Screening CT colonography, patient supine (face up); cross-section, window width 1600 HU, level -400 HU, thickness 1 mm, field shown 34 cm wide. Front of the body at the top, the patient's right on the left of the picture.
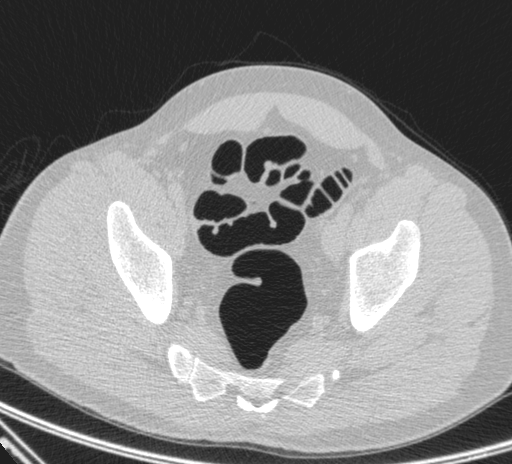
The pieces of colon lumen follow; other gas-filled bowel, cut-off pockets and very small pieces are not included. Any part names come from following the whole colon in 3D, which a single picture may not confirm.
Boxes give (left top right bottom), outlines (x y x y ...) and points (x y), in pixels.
Height: about 11 cm below the iliac crests. Colon lumen: 3 pieces.
| Part | Side | Place | Width | Content |
| --- | --- | --- | --- | --- |
| rectum near the sigmoid colon | near the midline | (220 251 306 368) | 4.2 cm | gas-filled, no fluid |
| sigmoid colon | on the patient's left | outline (317 190 324 196 330 205 321 212 318 212 317 214 312 216 307 213 306 209 309 206 313 206 312 199) | 1.0 cm | gas only |
| sigmoid colon | on the patient's left | (322 177 340 200) | 0.8 cm | gas-filled, no fluid |
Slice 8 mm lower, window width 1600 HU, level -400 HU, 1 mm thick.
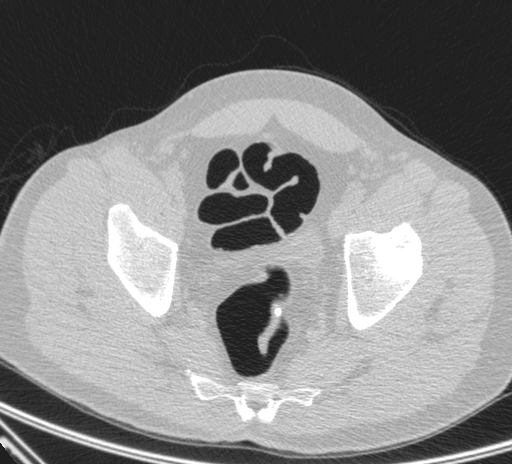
The open lumen of the colon shows in one place.
| Part | Side | Place | Width | Content |
| --- | --- | --- | --- | --- |
| rectum near the sigmoid colon | near the midline | outline (272 271 284 273 287 289 278 292 268 302 266 325 255 338 258 352 266 357 269 341 279 329 285 327 286 334 268 366 257 374 245 375 239 373 232 363 233 357 229 355 218 325 218 308 244 286 264 284) | 3.1 cm | no fluid |
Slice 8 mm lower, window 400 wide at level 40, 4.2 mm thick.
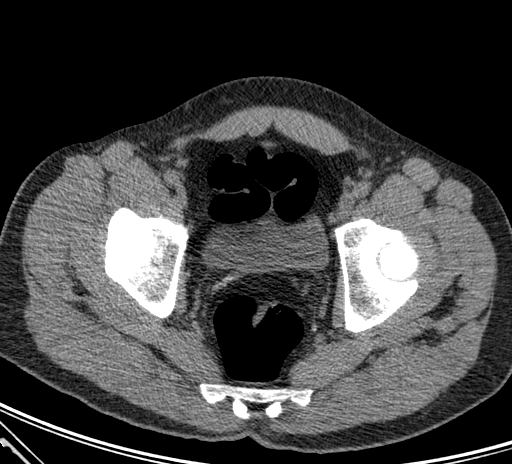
The open lumen of the colon shows in one place.
| Part | Side | Place | Width | Content |
| --- | --- | --- | --- | --- |
| rectum near the sigmoid colon | near the midline | (215 299 300 379) | 3.2 cm | gas only |